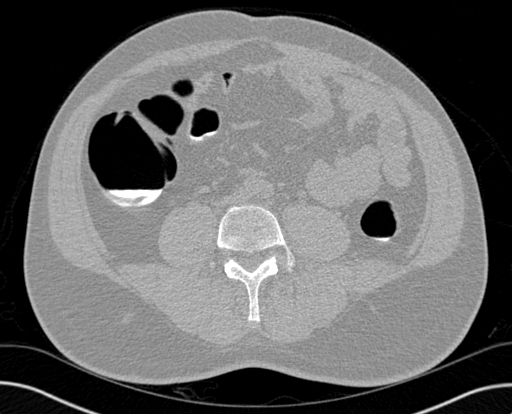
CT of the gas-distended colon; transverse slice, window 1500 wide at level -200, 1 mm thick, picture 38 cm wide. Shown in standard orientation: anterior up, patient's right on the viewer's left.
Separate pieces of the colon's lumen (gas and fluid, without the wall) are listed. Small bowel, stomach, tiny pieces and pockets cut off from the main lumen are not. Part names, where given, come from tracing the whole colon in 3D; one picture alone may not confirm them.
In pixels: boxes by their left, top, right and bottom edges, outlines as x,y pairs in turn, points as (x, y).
The fluid lies against the posterior wall of the bowel, so the patient is supine (face up).
The slice lies at the iliac crests. Colon lumen: 4 pieces.
1. Ascending colon, on the patient's right: (l=89, t=113, r=175, b=207); 4.9 cm wide; about 15% fluid, tagged (780 HU), up to 16 mm deep, fluid at (l=102, t=187, r=160, b=207).
2. Cecum near the ascending colon, on the patient's right: outline (156,96,168,97,178,104,182,110,182,117,173,133,170,134,165,131,146,116,139,108,141,101,150,100); 2.2 cm wide; gas-filled, no fluid.
3. Transverse colon, on the patient's right: (l=174, t=81, r=191, b=95); 1.0 cm wide; gas-filled, no fluid.
4. Descending colon, on the patient's left: (l=361, t=202, r=395, b=241); 2.4 cm wide; 10% of it is fluid, tagged bright, near 340 HU, up to 4 mm deep, fluid at (l=373, t=236, r=388, b=241).